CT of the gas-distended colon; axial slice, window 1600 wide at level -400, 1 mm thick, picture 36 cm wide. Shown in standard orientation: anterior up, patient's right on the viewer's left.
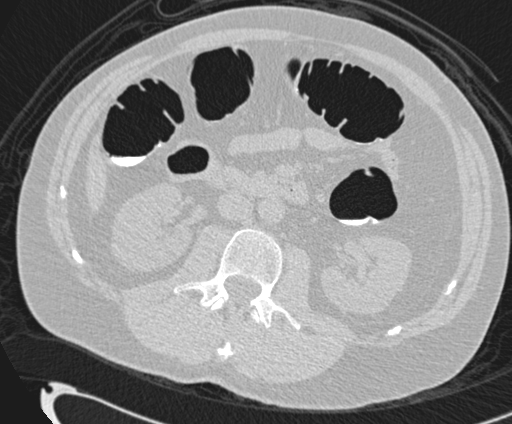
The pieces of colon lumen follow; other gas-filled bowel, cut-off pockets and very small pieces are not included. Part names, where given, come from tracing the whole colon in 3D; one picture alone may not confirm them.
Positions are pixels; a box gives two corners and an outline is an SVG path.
Position: supine (lying on the back), as the fluid layers on the back side.
The slice lies about 7 cm above the top of the iliac crests. 5 separate pieces of colon lumen.
Ascending colon near the right colic (hepatic) flexure, on the patient's right, at outline M146 79L155 84L162 82L177 95L183 117L177 122L163 108L162 114L173 126L168 138L164 141L159 138L140 161L118 164L103 144L108 114L115 105L121 110L125 108L118 97L128 87L136 85L145 92L141 82Z: 3.5 cm wide, fluid fills about 5%, tagged (1140 HU), up to 8 mm deep, fluid at x1=111 y1=155 x2=144 y2=165. Transverse colon, near the midline, at x1=191 y1=47 x2=252 y2=119: 3.7 cm wide, filled with gas. Transverse colon, on the patient's left, at x1=289 y1=61 x2=299 y2=77: 0.7 cm wide, gas only. Transverse colon, on the patient's left, at outline M318 59L327 60V67L339 62L340 75L347 64L356 66L368 72L369 79L375 77L392 89L402 103L399 126L385 137L358 141L341 133L348 121L346 117L335 126L328 123L326 109L322 107L320 114L315 112L309 106V96L304 91L301 94L298 86L305 65L308 63V76Z: 3.7 cm wide, gas-filled, no fluid. Descending colon, on the patient's left, at x1=330 y1=168 x2=396 y2=224: 3.4 cm wide, about 10% fluid, tagged bright, near 700 HU, up to 7 mm deep, fluid at x1=340 y1=215 x2=381 y2=224.